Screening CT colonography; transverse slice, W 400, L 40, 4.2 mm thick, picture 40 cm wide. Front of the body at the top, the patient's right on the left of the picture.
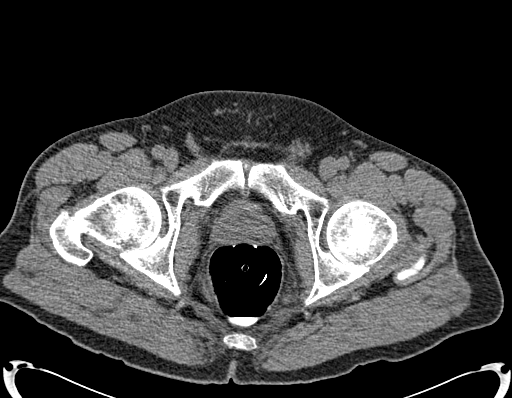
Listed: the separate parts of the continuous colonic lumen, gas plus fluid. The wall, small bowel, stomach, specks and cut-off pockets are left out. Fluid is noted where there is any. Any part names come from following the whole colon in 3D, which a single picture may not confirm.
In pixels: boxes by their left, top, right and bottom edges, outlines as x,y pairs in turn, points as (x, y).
Position: supine (face up), as the fluid layers on the posterior side.
Height: about 17 cm below the iliac crests. One piece of colon lumen.
| Part | Side | Place | Width | Content |
| --- | --- | --- | --- | --- |
| rectum | near the midline | (l=211, t=245, r=279, b=323) | 4.8 cm | about 5% fluid, tagged bright, near 1110 HU, up to 7 mm deep, fluid at (l=230, t=315, r=258, b=323) |
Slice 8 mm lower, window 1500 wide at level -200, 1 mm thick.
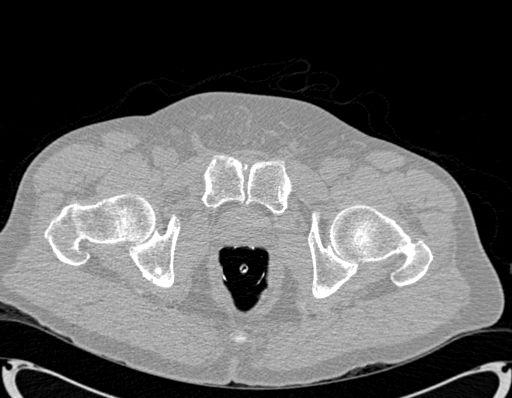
The open lumen of the colon shows in one place.
| Part | Side | Place | Width |
| --- | --- | --- | --- |
| rectum | near the midline | (l=220, t=247, r=267, b=310) | 3.2 cm |
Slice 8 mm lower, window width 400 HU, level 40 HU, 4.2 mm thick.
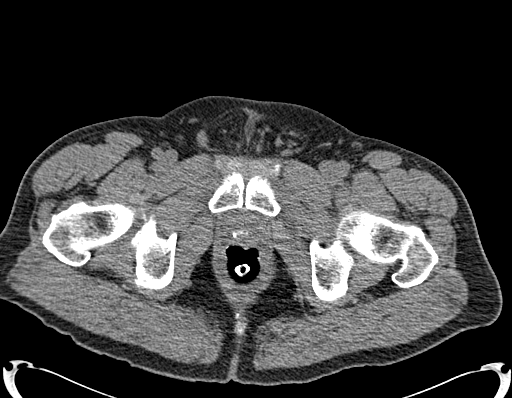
Colon lumen: one piece.
| Part | Side | Place | Width | Content |
| --- | --- | --- | --- | --- |
| rectum | near the midline | outline (229,248,237,248,243,252,248,252,249,250,253,249,256,251,256,255,253,257,255,262,253,263,256,266,252,274,250,266,246,261,243,260,236,263,232,268,232,262,227,252) | 1.1 cm | gas, with bright residue at its wall |